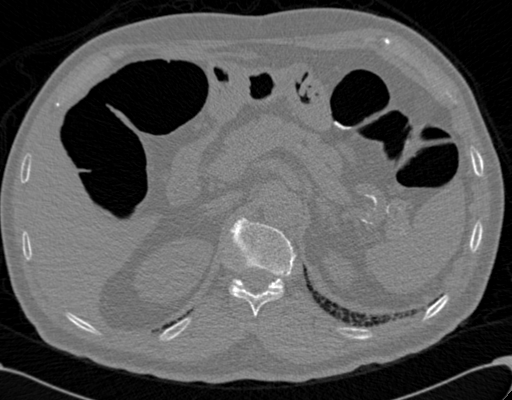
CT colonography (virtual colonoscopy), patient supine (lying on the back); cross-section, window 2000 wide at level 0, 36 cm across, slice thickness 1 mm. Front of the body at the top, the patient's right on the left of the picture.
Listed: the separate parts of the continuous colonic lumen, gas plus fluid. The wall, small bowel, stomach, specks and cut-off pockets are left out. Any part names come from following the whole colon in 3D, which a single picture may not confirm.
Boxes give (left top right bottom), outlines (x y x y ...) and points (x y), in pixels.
Height: about 13 cm above the top of the iliac crests. The open lumen of the colon shows in 5 places.
| Part | Side | Place | Width | Content |
| --- | --- | --- | --- | --- |
| transverse colon running into the right colic (hepatic) flexure | on the patient's right | outline (152 60 194 64 206 78 207 92 192 117 160 134 140 130 121 110 104 104 135 134 145 158 145 193 131 212 119 216 91 197 79 174 92 170 76 165 64 146 61 129 68 111 93 87 129 64) | 5.0 cm | no fluid |
| transverse colon near the splenic flexure | on the patient's left | (330 70 388 125) | 3.2 cm | gas-filled; some tagged residue lies along the wall |
| splenic flexure | on the patient's left | outline (393 111 399 112 407 119 402 130 404 131 408 127 409 129 402 141 401 150 397 155 390 157 388 151 385 149 385 143 382 140 367 137 361 131) | 1.9 cm | no fluid |
| descending colon near the splenic flexure | on the patient's left | (397 144 457 186) | 2.7 cm | gas-filled, no fluid |
| descending colon near the splenic flexure | on the patient's left | (422 128 448 138) | 0.8 cm | filled with gas |